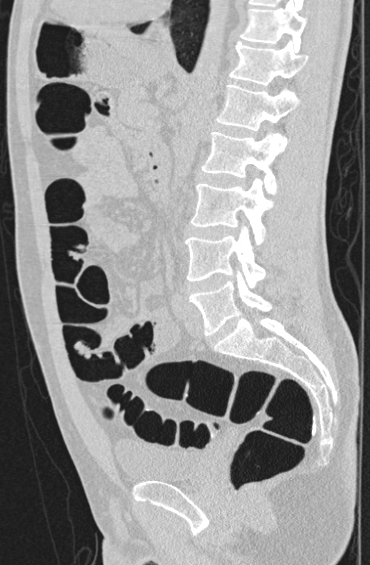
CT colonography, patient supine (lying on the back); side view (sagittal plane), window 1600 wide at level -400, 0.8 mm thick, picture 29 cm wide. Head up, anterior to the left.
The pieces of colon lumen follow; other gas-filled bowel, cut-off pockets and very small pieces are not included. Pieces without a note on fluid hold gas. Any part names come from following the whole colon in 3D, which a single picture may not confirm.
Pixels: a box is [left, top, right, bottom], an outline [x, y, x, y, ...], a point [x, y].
The plane lies 2 cm left of the midline. Colon lumen: 8 pieces.
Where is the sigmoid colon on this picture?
Outline [113, 385, 122, 386, 121, 393, 123, 395, 129, 391, 131, 393, 129, 401, 136, 396, 141, 400, 143, 406, 140, 416, 145, 411, 154, 411, 160, 417, 162, 424, 166, 420, 173, 421, 175, 423, 173, 442, 163, 444, 139, 436, 134, 426, 126, 422, 124, 418, 125, 409, 120, 409, 121, 404, 109, 397, 108, 389], 2.1 cm wide; outline [199, 360, 232, 375, 231, 389, 221, 416, 207, 413, 187, 401, 190, 387, 188, 379, 180, 399, 161, 396, 147, 385, 148, 373, 159, 364, 184, 361, 194, 363], 3.2 cm wide; [180, 421, 209, 447], 1.3 cm wide.
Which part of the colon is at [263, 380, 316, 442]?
Rectum, 3.1 cm wide, about 5% fluid, tagged (550 HU), up to 5 mm deep, fluid at [311, 417, 316, 435].
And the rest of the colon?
Transverse colon, [36, 83, 90, 132], 3.5 cm wide.
Transverse colon, [52, 137, 75, 148], 0.9 cm wide.
Rectosigmoid region, outline [249, 372, 263, 373, 272, 376, 274, 380, 253, 417, 237, 423, 230, 419, 231, 409, 239, 381, 244, 374], 2.4 cm wide.
Rectum, outline [255, 431, 301, 446, 302, 458, 290, 469, 260, 480, 244, 482, 236, 488, 231, 479, 235, 453, 246, 436], 3.6 cm wide.